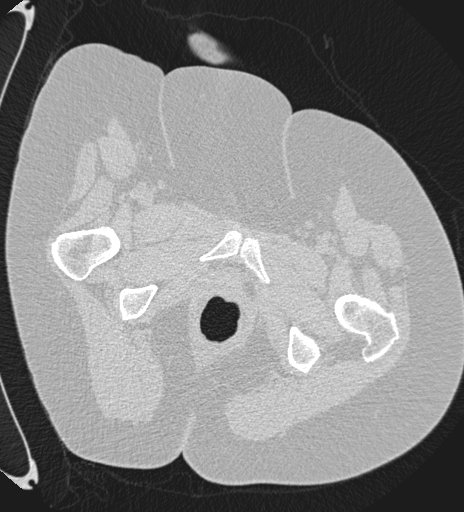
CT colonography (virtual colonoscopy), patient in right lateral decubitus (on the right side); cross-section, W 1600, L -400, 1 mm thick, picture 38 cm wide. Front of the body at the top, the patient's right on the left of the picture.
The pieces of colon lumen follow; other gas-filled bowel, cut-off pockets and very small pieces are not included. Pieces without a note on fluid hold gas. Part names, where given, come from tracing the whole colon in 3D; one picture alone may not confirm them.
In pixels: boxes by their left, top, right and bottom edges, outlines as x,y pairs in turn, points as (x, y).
Height: about 16 cm below the top of the iliac crests. The open lumen of the colon shows in one place.
Rectum, near the midline, at (l=201, t=297, r=238, b=341): 2.9 cm wide.